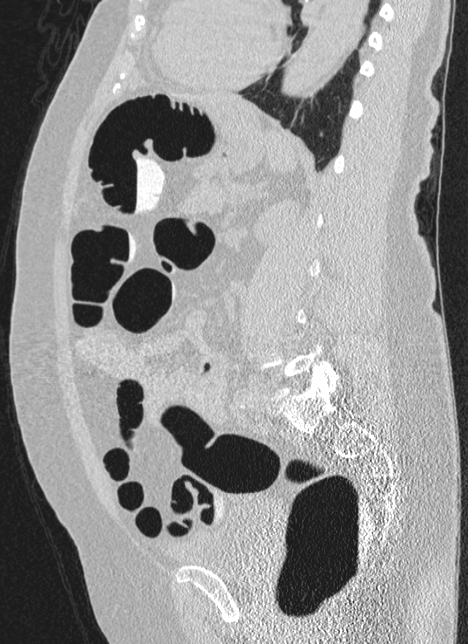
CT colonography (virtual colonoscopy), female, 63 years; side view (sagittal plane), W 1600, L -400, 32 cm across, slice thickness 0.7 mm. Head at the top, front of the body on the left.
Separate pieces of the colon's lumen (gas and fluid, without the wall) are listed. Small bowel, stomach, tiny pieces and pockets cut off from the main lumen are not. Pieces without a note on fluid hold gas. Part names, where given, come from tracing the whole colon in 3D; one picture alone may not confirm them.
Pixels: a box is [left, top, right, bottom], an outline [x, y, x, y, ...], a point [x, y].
Position: supine (face up), as the fluid layers on the back side.
The plane lies 3 cm left of the midline. 8 separate pieces of colon lumen.
1. Loop of colon: [72, 226, 128, 301]; 2.9 cm wide; gas, with bright residue at its wall.
2. Loop of colon: [73, 304, 101, 326]; 1.5 cm wide.
3. Loop of colon: outline [157, 95, 166, 96, 173, 110, 177, 103, 182, 111, 185, 103, 192, 116, 194, 109, 200, 116, 205, 115, 213, 131, 213, 142, 208, 151, 197, 156, 188, 156, 184, 145, 181, 157, 170, 161, 157, 154, 153, 139, 147, 137, 142, 143, 144, 154, 136, 148, 131, 151, 136, 169, 135, 203, 132, 212, 125, 212, 120, 209, 121, 204, 109, 204, 104, 198, 103, 190, 114, 184, 102, 184, 102, 179, 93, 178, 90, 151, 100, 125, 112, 110, 138, 97]; 3.0 cm wide; gas-filled; some tagged residue lies along the wall.
4. Loop of colon: [113, 268, 175, 332]; 3.4 cm wide; under 5% fluid, tagged (260 HU), up to 3 mm deep, fluid at [171, 287, 175, 296].
5. Loop of colon: [154, 218, 214, 268]; 2.5 cm wide.
6. Loop of colon: outline [175, 406, 194, 412, 212, 431, 203, 446, 205, 450, 224, 434, 257, 441, 269, 448, 279, 463, 272, 483, 259, 491, 228, 492, 185, 466, 183, 447, 162, 423, 164, 413]; 3.8 cm wide.
7. Loop of colon: [276, 475, 377, 615]; 5.8 cm wide; about 15% fluid, tagged (240 HU), up to 16 mm deep, fluid at [354, 488, 377, 576].
8. Loop of colon: [286, 460, 317, 480]; 1.2 cm wide.